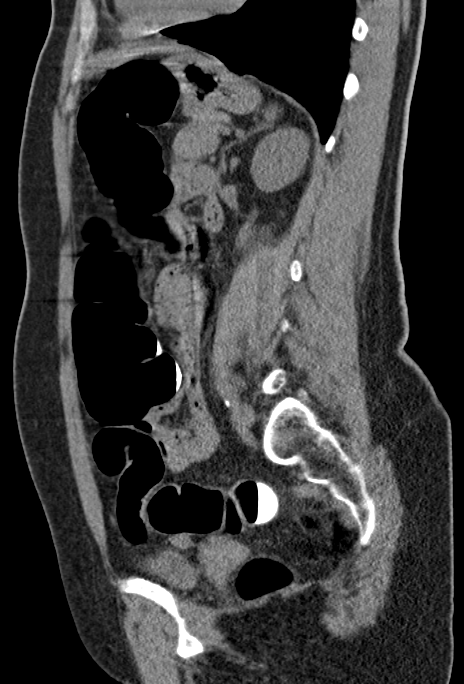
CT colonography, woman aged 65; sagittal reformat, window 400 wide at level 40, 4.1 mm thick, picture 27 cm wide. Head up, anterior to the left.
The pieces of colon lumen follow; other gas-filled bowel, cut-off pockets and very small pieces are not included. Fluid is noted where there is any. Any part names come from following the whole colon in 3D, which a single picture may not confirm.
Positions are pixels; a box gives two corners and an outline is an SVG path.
Position: supine (face up), as the fluid layers on the back side.
The plane lies 4 cm left of the midline. The open lumen of the colon shows in 6 places.
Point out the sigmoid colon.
x1=150 y1=485 x2=220 y2=531, 2.4 cm wide; x1=228 y1=507 x2=238 y2=530, 0.6 cm wide; x1=240 y1=483 x2=276 y2=521, 1.9 cm wide, about 65% fluid, tagged (820 HU), up to 13 mm deep, fluid at x1=254 y1=483 x2=276 y2=521.
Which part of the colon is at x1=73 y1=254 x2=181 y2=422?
Transverse colon, 3.8 cm wide, a little fluid, tagged bright, near 880 HU, up to 4 mm deep, fluid at x1=175 y1=366 x2=181 y2=388.
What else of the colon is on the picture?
Left colic (splenic) flexure running into the transverse colon, outline M132 63L159 68L172 79L176 91L171 111L157 121L135 118L128 110L115 116L117 122L146 131L159 150V174L167 180L170 194L162 207L145 214L143 219L153 223L150 230L129 223L118 199L99 185L79 133L80 113L88 98L115 71Z, 3.9 cm wide.
Rectum, x1=240 y1=561 x2=287 y2=596, 1.7 cm wide.